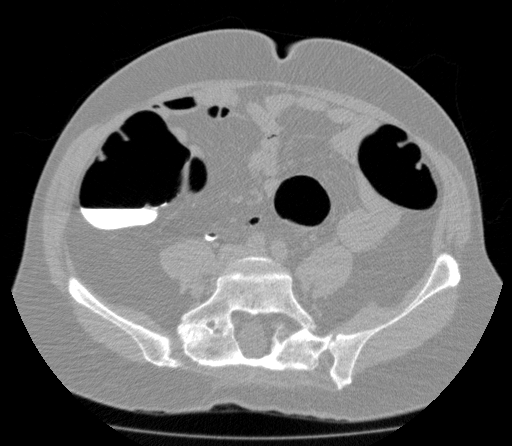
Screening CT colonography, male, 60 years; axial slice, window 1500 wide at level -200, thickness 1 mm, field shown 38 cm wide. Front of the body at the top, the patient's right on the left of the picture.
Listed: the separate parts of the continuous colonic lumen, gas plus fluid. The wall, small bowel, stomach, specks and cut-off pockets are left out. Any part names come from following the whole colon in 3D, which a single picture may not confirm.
Positions are pixels; a box gives two corners and an outline is an SVG path.
Patient supine: fluid settles along the posterior wall.
Level: about 3 cm below the iliac crests. 4 separate pieces of colon lumen.
| Part | Side | Place | Width | Content |
| --- | --- | --- | --- | --- |
| ascending colon near the cecum | on the patient's right | x1=80 y1=111 x2=189 y2=229 | 5.4 cm | 15% of it is fluid, tagged (1160 HU), up to 19 mm deep, fluid at x1=82 y1=205 x2=156 y2=229 |
| cecum-ascending junction | on the patient's right | x1=190 y1=159 x2=205 y2=190 | 1.1 cm | gas-filled, no fluid |
| sigmoid colon | on the patient's left | x1=275 y1=176 x2=329 y2=225 | 3.4 cm | filled with gas |
| junction of the sigmoid and descending colon | on the patient's left | outline M384 125L394 126L405 133L406 138L395 143L397 147L414 144L418 148L419 158L414 168L420 170L424 165L436 190L428 207L411 208L390 200L373 186L361 169L359 149L362 142Z | 3.5 cm | gas only |
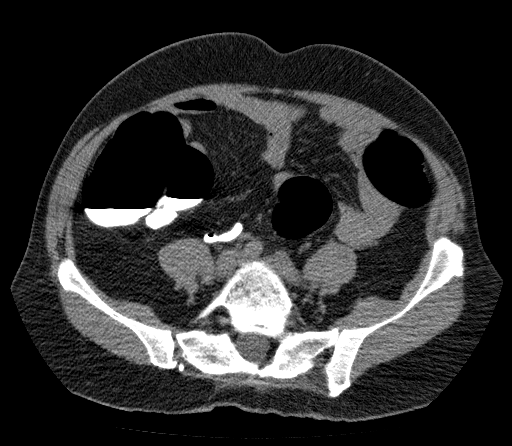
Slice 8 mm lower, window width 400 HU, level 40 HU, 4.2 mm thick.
Colon lumen: 3 pieces.
| Part | Side | Place | Width | Content |
| --- | --- | --- | --- | --- |
| ascending colon near the cecum | on the patient's right | outline M139 114H146L149 127L155 130L158 115H169L175 120L183 150L188 147L207 161L212 175L210 186L199 201L173 209L168 207L171 184L165 183L149 209L133 221L99 224L87 211L86 183L92 177L101 186L97 161L110 143L118 142L119 128Z | 4.7 cm | 15% of it is fluid, tagged bright, near 1120 HU, up to 15 mm deep, fluid at x1=168 y1=196 x2=201 y2=209 and x1=87 y1=206 x2=149 y2=225 |
| sigmoid colon | on the patient's left | x1=275 y1=178 x2=331 y2=235 | 3.5 cm | gas only |
| junction of the sigmoid and descending colon | on the patient's left | x1=366 y1=133 x2=426 y2=204 | 3.7 cm | gas-filled, no fluid |
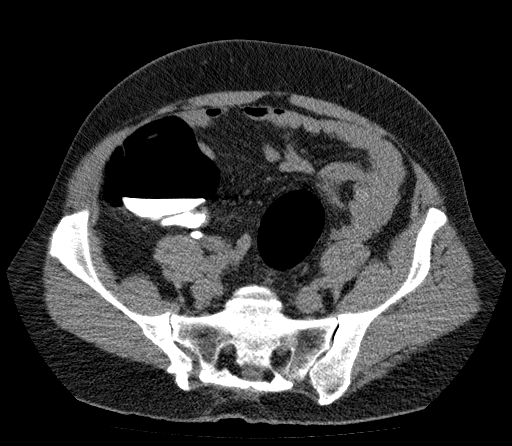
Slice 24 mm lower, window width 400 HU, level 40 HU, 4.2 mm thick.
4 separate pieces of colon lumen.
| Part | Side | Place | Width | Content |
| --- | --- | --- | --- | --- |
| ascending colon near the cecum | on the patient's right | x1=108 y1=150 x2=120 y2=178 | 0.8 cm | gas-filled, no fluid |
| cecum near the ascending colon | on the patient's right | x1=124 y1=122 x2=217 y2=215 | 5.7 cm | 20% of it is fluid, tagged bright, near 1120 HU, up to 16 mm deep, fluid at x1=125 y1=195 x2=204 y2=215 |
| cecum-ascending junction | on the patient's right | x1=127 y1=125 x2=150 y2=144 | 0.3 cm | gas only |
| sigmoid colon | on the patient's left | x1=259 y1=193 x2=322 y2=266 | 4.2 cm | gas-filled, no fluid |